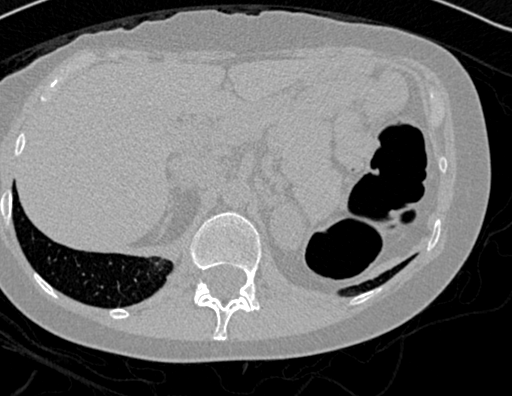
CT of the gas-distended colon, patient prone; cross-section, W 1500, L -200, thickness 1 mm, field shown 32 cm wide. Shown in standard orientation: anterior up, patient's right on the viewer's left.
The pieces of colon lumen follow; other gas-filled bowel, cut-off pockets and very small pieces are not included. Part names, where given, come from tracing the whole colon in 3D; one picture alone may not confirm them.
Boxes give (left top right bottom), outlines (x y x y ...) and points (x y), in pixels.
The slice lies about 12 cm above the top of the iliac crests. Colon lumen: 2 pieces.
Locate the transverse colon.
On the patient's left, outline (403 117 414 120 411 126 423 139 426 159 425 176 420 182 422 195 416 201 391 208 385 217 378 219 352 212 348 203 355 185 369 173 380 174 378 167 371 167 381 147 380 134), 3.0 cm wide, almost all gas.
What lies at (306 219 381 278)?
Descending colon, 3.3 cm wide, gas-filled, no fluid.
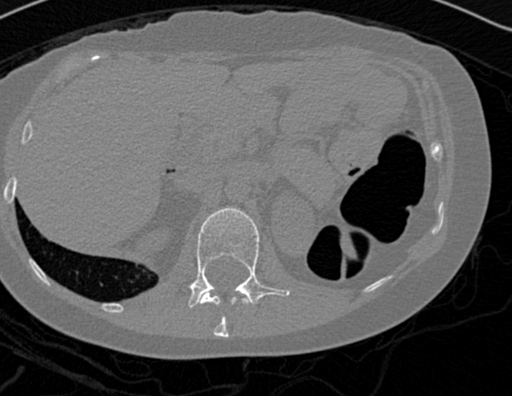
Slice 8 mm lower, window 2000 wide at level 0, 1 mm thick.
3 separate pieces of colon lumen.
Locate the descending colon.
On the patient's left, (308 226 340 279), 2.1 cm wide, gas-filled, no fluid; on the patient's left, outline (352 233 358 233 366 238 367 249 365 255 360 261 362 265 360 269 353 275 347 277 348 263 351 261 358 262 360 260 359 254 352 238), 0.8 cm wide, filled with gas.
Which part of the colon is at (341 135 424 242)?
Transverse colon near the left colic (splenic) flexure, 3.6 cm wide, gas-filled, no fluid.
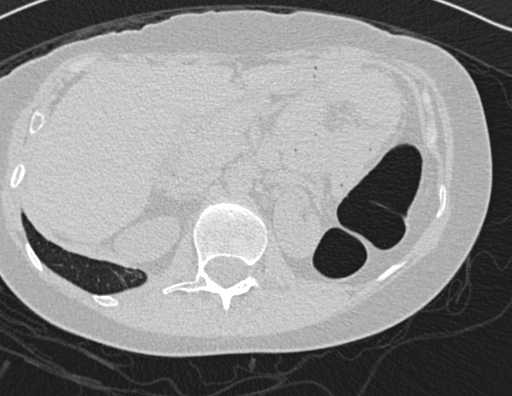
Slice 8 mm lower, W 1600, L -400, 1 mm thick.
2 separate pieces of colon lumen.
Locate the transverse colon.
On the patient's left, outline (404 145 412 146 419 153 418 184 405 214 400 215 404 225 402 236 390 247 380 248 343 225 337 211 388 152), 3.5 cm wide, gas only.
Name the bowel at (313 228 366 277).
Descending colon, 2.7 cm wide, no fluid.